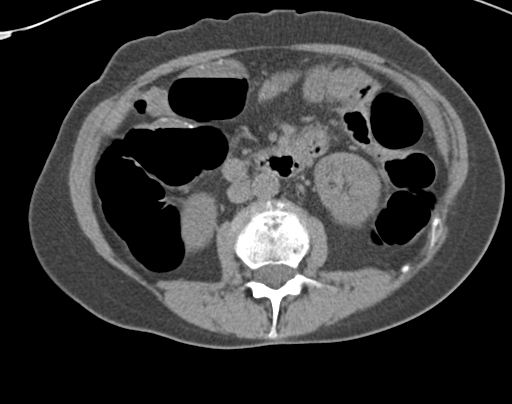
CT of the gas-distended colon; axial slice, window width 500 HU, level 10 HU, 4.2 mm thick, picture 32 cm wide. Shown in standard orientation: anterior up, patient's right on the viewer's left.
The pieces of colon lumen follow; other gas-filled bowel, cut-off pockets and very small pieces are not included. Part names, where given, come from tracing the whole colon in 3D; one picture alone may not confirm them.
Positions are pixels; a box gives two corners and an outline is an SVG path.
The fluid lies against the front wall of the bowel, so the patient is prone (face down).
Height: about 7 cm above the iliac crests. Colon lumen: 4 pieces.
| Part | Side | Place | Width | Content |
| --- | --- | --- | --- | --- |
| transverse colon running into the hepatic flexure | on the patient's right | outline M155 116L205 123L225 143L220 162L212 167L200 163L190 179L178 184L166 182L156 174L152 163L148 169L130 152L117 156L131 162L162 189V196L155 199L160 212L170 207L176 214L181 256L167 269L149 267L137 257L109 220L98 187L99 166L106 154L115 145L123 144L135 127Z | 3.6 cm | fluid fills about 5%, untagged (30 HU), up to 10 mm deep, fluid at x1=134 y1=116 x2=211 y2=131 |
| transverse colon | on the patient's right | x1=170 y1=58 x2=247 y2=117 | 3.2 cm | fluid fills about 30%, untagged (30 HU), up to 15 mm deep, fluid at x1=179 y1=58 x2=247 y2=81 |
| transverse colon near the splenic flexure | on the patient's left | x1=372 y1=100 x2=421 y2=147 | 2.8 cm | filled with gas |
| descending colon | on the patient's left | x1=377 y1=192 x2=429 y2=242 | 2.3 cm | gas-filled, no fluid |
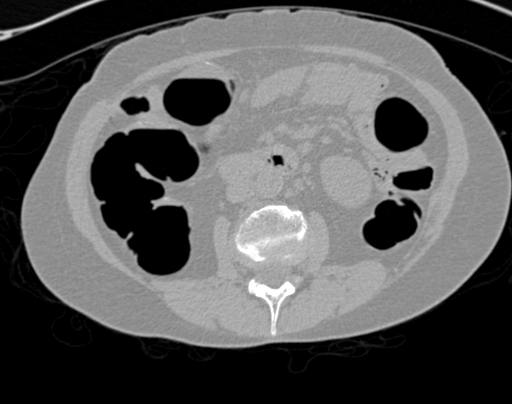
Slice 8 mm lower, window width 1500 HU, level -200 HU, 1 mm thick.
4 separate pieces of colon lumen.
| Part | Side | Place | Width | Content |
| --- | --- | --- | --- | --- |
| transverse colon running into the hepatic flexure | on the patient's right | outline M143 118H166L197 157L194 172L177 181L169 175L159 178L137 161L133 164L142 178L163 189L161 196L149 200L152 210L181 207L186 215L187 259L177 270L164 274L152 273L139 264L138 254L128 244L133 231L122 237L108 226L101 209L106 201L97 197L91 178L94 158L107 140L121 128L132 131V126Z | 3.4 cm | fluid fills about 5%, not tagged, about 40 HU, up to 8 mm deep, fluid at x1=131 y1=118 x2=175 y2=129 |
| transverse colon | on the patient's right | x1=164 y1=59 x2=229 y2=124 | 3.4 cm | 20% of it is fluid, not tagged, about 30 HU, up to 16 mm deep, fluid at x1=177 y1=59 x2=225 y2=83 |
| descending colon | on the patient's left | x1=363 y1=199 x2=420 y2=248 | 2.3 cm | gas only |
| transverse colon near the splenic flexure | on the patient's left | x1=375 y1=98 x2=427 y2=150 | 2.9 cm | filled with gas |
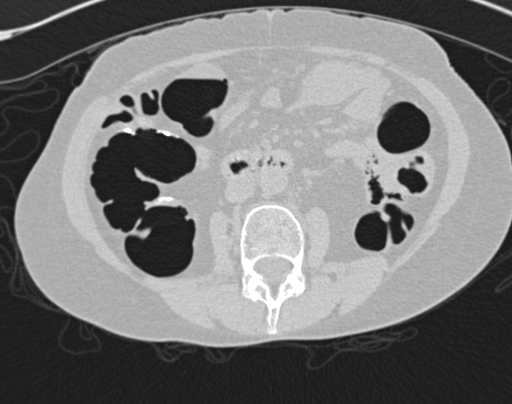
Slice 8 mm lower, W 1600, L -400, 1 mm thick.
Colon lumen: 5 pieces.
| Part | Side | Place | Width | Content |
| --- | --- | --- | --- | --- |
| stretch from the transverse colon to the ascending colon | on the patient's right | outline M140 117L151 118L178 134L195 157L191 170L169 182L133 168L138 179L154 184L158 190L154 198L142 202L145 211L153 207H180L186 212L184 219L193 222L190 260L171 275L151 274L133 262L125 246L127 237L143 240L151 227L139 229L141 217L127 231L112 226L104 207L114 200L102 201L91 182L98 152Z | 3.1 cm | fluid fills about 5%, fluid at x1=123 y1=117 x2=181 y2=138 |
| transverse colon | on the patient's right | x1=162 y1=63 x2=227 y2=135 | 2.8 cm | about 20% fluid, untagged (20 HU), up to 11 mm deep, fluid at x1=178 y1=63 x2=227 y2=80 |
| descending colon | on the patient's left | x1=355 y1=213 x2=386 y2=249 | 1.9 cm | gas only |
| transverse colon | on the patient's left | x1=378 y1=102 x2=429 y2=152 | 2.8 cm | no fluid |
| descending colon | on the patient's left | outline M387 204L395 206L403 214L409 215L412 219V223L409 228L403 219L400 220V227L404 232V236L399 242L396 243L393 240L389 224L391 216L385 210Z | 0.8 cm | filled with gas |